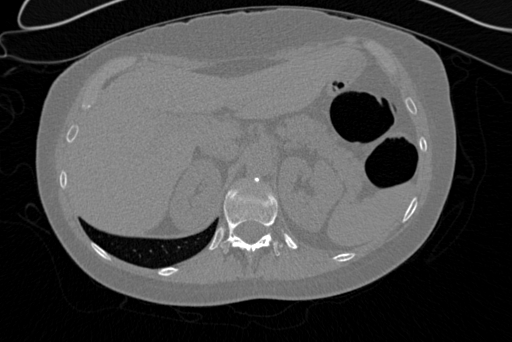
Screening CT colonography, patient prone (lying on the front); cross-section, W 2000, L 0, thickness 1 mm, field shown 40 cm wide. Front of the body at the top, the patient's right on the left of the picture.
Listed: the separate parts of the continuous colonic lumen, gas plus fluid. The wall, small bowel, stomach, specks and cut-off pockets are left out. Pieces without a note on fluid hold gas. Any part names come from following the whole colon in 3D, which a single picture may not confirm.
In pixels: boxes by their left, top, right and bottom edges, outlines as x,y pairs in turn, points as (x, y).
Height: about 13 cm above the top of the iliac crests. 2 separate pieces of colon lumen.
1. Transverse colon, on the patient's left: (l=330, t=92, r=393, b=142); 3.7 cm wide.
2. Descending colon, on the patient's left: (l=365, t=134, r=417, b=187); 3.4 cm wide; a trace of fluid.